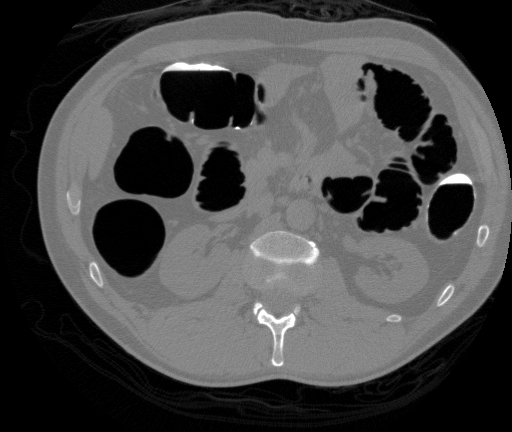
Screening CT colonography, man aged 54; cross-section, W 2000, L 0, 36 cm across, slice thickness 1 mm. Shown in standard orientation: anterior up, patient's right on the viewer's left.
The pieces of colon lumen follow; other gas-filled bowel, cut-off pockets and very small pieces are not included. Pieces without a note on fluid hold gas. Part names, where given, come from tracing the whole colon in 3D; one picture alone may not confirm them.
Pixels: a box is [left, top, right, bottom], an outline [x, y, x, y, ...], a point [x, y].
Patient prone: fluid settles along the anterior wall.
The slice lies about 10 cm above the top of the iliac crests. The open lumen of the colon shows in 4 places.
1. Ascending colon near the hepatic flexure, on the patient's right: [93, 200, 164, 276]; 4.7 cm wide.
2. Transverse colon, on the patient's right: [114, 127, 192, 197]; 4.1 cm wide.
3. Transverse colon, on the patient's right: [160, 62, 254, 128]; 3.6 cm wide; about 10% fluid, tagged bright, near 1130 HU, up to 8 mm deep, fluid at [164, 62, 228, 73].
4. Descending colon, on the patient's left: [429, 174, 472, 237]; 2.8 cm wide; fluid fills about 15%, contrast-tagged, about 2110 HU, up to 9 mm deep, fluid at [440, 174, 471, 186].
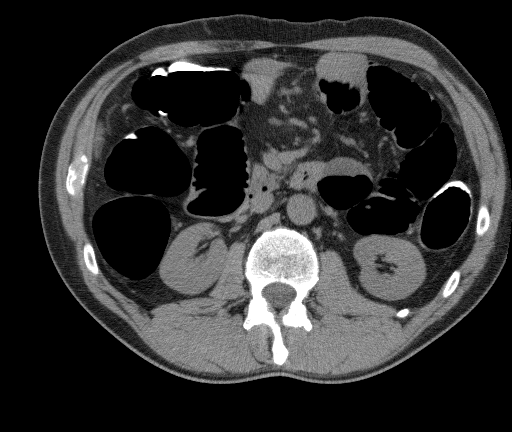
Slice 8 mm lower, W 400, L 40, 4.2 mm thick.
The open lumen of the colon shows in 4 places.
1. Ascending colon near the hepatic flexure, on the patient's right: [94, 199, 168, 277]; 4.8 cm wide.
2. Transverse colon, on the patient's right: [106, 128, 189, 194]; 3.8 cm wide; almost all gas.
3. Transverse colon, on the patient's right: [135, 63, 238, 125]; 3.5 cm wide; fluid fills about 10%, tagged bright, near 820 HU, fluid at [152, 63, 227, 77].
4. Descending colon, on the patient's left: [423, 183, 470, 245]; 2.9 cm wide; 10% of it is fluid, contrast-tagged, about 610 HU, fluid at [439, 183, 470, 196].
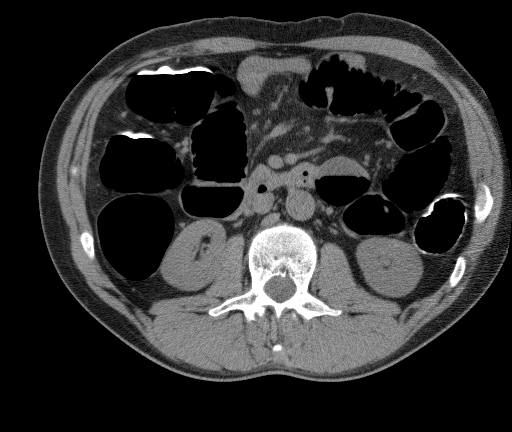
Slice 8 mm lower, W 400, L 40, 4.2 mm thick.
The open lumen of the colon shows in 4 places.
1. Transverse colon, on the patient's right: [101, 134, 173, 191]; 3.9 cm wide; about 5% fluid, contrast-tagged, about 760 HU, up to 4 mm deep, fluid at [126, 134, 151, 139].
2. Ascending colon, on the patient's right: [102, 196, 172, 278]; 4.7 cm wide.
3. Transverse colon, on the patient's right: [127, 67, 213, 122]; 3.1 cm wide; about 10% fluid, tagged (700 HU), up to 6 mm deep, fluid at [138, 67, 209, 75].
4. Descending colon, on the patient's left: [416, 193, 462, 251]; 2.5 cm wide; about 10% fluid, tagged (230 HU), fluid at [436, 193, 462, 206].